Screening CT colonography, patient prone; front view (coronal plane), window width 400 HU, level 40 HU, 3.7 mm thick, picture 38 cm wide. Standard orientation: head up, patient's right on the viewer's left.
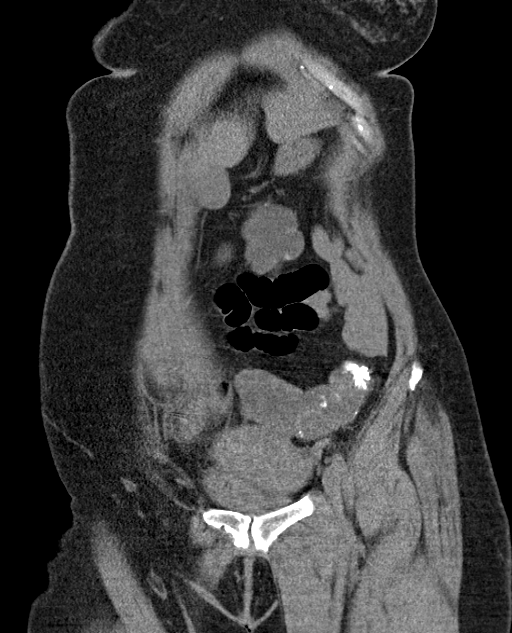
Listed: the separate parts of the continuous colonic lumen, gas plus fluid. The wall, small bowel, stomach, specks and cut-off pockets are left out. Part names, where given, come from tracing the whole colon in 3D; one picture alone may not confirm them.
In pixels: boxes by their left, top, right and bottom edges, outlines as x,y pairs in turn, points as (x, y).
The open lumen of the colon shows in 2 places.
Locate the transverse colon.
Near the midline, (l=249, t=203, r=297, b=276), 3.3 cm wide, fluid-filled, almost no gas, not tagged, about 20 HU.
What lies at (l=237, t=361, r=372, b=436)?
Sigmoid colon, 3.1 cm wide, fluid-filled, almost no gas, untagged (50 HU).